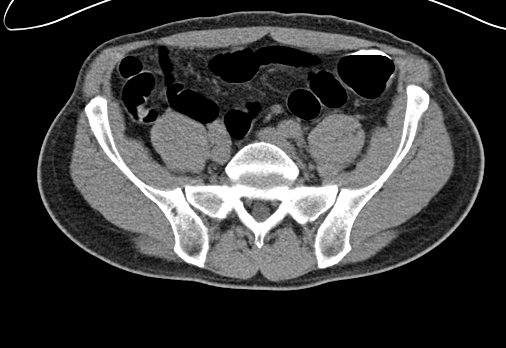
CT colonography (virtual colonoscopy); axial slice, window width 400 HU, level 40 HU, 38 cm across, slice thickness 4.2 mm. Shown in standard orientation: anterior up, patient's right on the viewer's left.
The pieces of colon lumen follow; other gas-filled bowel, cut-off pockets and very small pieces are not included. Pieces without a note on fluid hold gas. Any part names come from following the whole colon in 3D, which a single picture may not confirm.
In pixels: boxes by their left, top, right and bottom edges, outlines as x,y pairs in turn, points as (x, y).
The fluid lies against the front wall of the bowel, so the patient is prone (face down).
The slice lies about 5 cm below the top of the iliac crests. The open lumen of the colon shows in one place.
Sigmoid-descending junction, on the patient's left, at (l=339, t=50, r=392, b=97): 3.0 cm wide, 10% of it is fluid, tagged (970 HU), up to 6 mm deep, fluid at (l=353, t=50, r=386, b=57).